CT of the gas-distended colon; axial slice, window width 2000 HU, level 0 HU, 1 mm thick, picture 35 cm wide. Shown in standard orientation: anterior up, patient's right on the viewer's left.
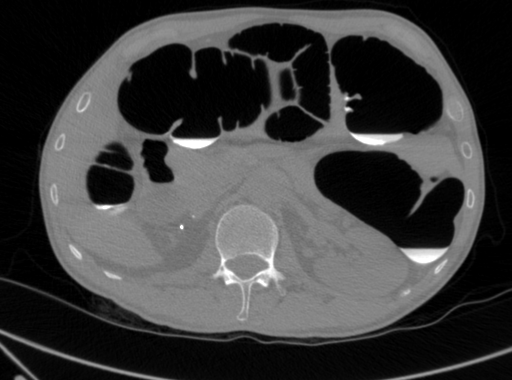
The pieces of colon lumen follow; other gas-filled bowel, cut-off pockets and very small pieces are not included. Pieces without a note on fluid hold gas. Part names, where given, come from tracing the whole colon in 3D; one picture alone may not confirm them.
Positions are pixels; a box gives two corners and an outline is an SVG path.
Position: supine (face up), as the fluid layers on the posterior side.
The slice lies about 11 cm above the top of the iliac crests. 5 separate pieces of colon lumen.
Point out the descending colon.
On the patient's left, outline M347 151L393 154L417 174L421 181L419 194L407 217L444 180L452 178L461 183L462 200L451 221L452 236L438 259L423 266L413 262L387 234L321 191L315 178L318 163L330 154Z, 4.8 cm wide, fluid fills about 5%, contrast-tagged, about 800 HU, up to 15 mm deep, fluid at x1=401 y1=245 x2=447 y2=266.
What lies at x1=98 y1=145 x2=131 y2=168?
Hepatic flexure, 1.0 cm wide.
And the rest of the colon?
Hepatic flexure, on the patient's right, x1=88 y1=166 x2=132 y2=210, 2.6 cm wide, 15% of it is fluid, contrast-tagged, about 410 HU, up to 6 mm deep, fluid at x1=95 y1=202 x2=126 y2=210.
Transverse colon, on the patient's right, x1=118 y1=44 x2=269 y2=148, 4.4 cm wide, about 5% fluid, contrast-tagged, about 1120 HU, up to 10 mm deep, fluid at x1=172 y1=135 x2=216 y2=148.
Transverse colon, on the patient's left, x1=331 y1=36 x2=441 y2=145, 4.9 cm wide, 5% of it is fluid, tagged (760 HU), up to 12 mm deep, fluid at x1=349 y1=129 x2=403 y2=145.
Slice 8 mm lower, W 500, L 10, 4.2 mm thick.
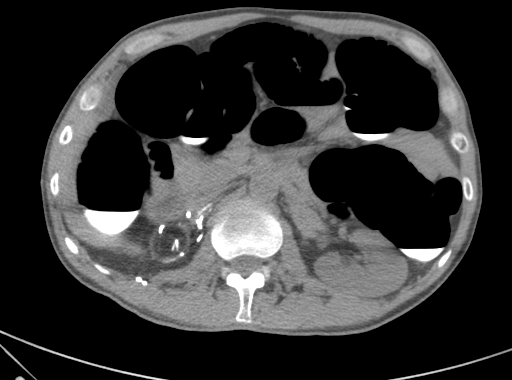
The open lumen of the colon shows in 5 places.
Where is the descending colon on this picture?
On the patient's left, outline M370 146L402 155L431 184L427 196L432 200L441 181L451 179L458 184L460 197L456 209L445 216L447 235L442 251L430 259L406 255L380 227L363 221L348 198L327 200L315 190L311 168L317 158L334 150L353 151Z, 4.8 cm wide, 5% of it is fluid, contrast-tagged, about 640 HU, up to 11 mm deep, fluid at x1=401 y1=245 x2=443 y2=260.
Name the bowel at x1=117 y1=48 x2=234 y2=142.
Transverse colon, 4.8 cm wide, a little fluid, tagged (740 HU), up to 5 mm deep, fluid at x1=182 y1=135 x2=206 y2=142.
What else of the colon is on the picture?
Hepatic flexure, on the patient's right, x1=79 y1=124 x2=145 y2=233, 4.3 cm wide, fluid fills about 20%, tagged (700 HU), up to 20 mm deep, fluid at x1=84 y1=205 x2=137 y2=233.
Transverse colon, near the midline, x1=234 y1=69 x2=246 y2=84, 0.7 cm wide.
Transverse colon, on the patient's left, x1=338 y1=39 x2=436 y2=138, 4.5 cm wide, a little fluid, tagged (560 HU), up to 6 mm deep, fluid at x1=353 y1=130 x2=386 y2=138.
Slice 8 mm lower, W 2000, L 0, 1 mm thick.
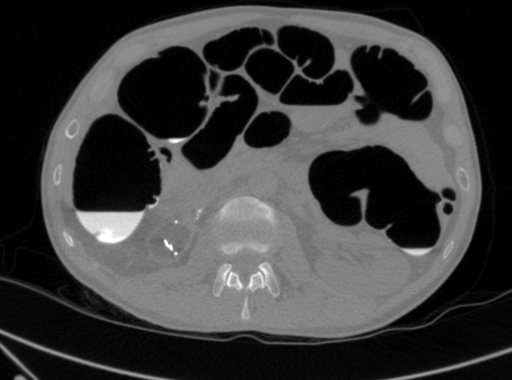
Colon lumen: 4 pieces.
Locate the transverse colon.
On the patient's right, x1=118 y1=47 x2=207 y2=137, 5.0 cm wide, gas-filled; some tagged residue lies along the wall; on the patient's left, x1=352 y1=46 x2=431 y2=122, 3.6 cm wide.
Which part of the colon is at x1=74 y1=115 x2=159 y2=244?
Hepatic flexure, 5.4 cm wide, fluid fills about 20%, contrast-tagged, about 720 HU, up to 25 mm deep, fluid at x1=76 y1=208 x2=143 y2=244.
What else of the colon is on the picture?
Descending colon, on the patient's left, outline M375 146L400 157L415 178L438 196L434 211L439 230L430 251L406 252L403 245L387 234L391 222L381 228L368 222L367 187L348 194L357 198L360 212L359 220L351 224L331 219L315 196L309 173L319 156Z, 3.6 cm wide, under 5% fluid, tagged (530 HU), up to 5 mm deep, fluid at x1=404 y1=246 x2=431 y2=253.